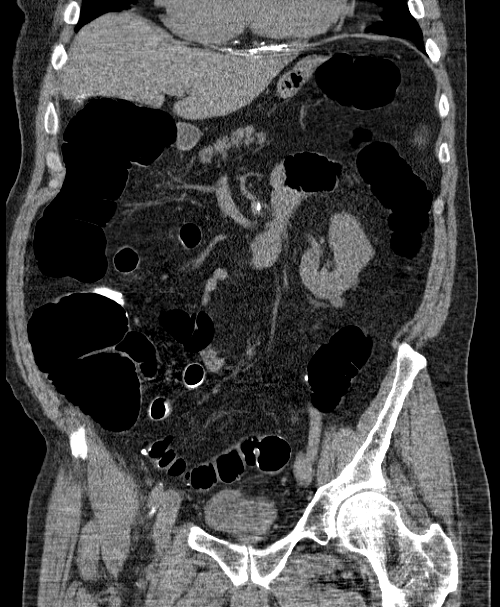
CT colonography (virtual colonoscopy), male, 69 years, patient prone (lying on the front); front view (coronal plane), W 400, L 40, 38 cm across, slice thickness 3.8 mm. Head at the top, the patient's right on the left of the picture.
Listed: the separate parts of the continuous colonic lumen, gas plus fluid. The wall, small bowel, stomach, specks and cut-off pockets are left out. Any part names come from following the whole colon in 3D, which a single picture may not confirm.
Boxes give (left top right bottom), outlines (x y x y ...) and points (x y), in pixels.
Colon lumen: 14 pieces.
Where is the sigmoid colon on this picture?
On the patient's right, (151 437 171 456), 0.7 cm wide, no fluid; on the patient's right, (161 451 173 465), 0.5 cm wide, gas-filled, no fluid; on the patient's right, (170 460 183 473), 0.7 cm wide, filled with gas; near the midline, (192 466 215 487), 1.3 cm wide, no fluid; near the midline, (218 453 241 481), 1.5 cm wide, filled with gas; near the midline, (243 442 253 462), 0.7 cm wide, filled with gas; on the patient's left, (258 437 289 468), 2.1 cm wide, gas-filled, no fluid.
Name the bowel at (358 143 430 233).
Descending colon, 3.1 cm wide, gas-filled, no fluid.
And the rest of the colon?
Ascending colon near the cecum, on the patient's right, outline (101 290 120 295 119 300 103 298 123 310 124 330 114 342 88 349 70 361 100 355 116 355 130 361 137 381 138 409 134 419 118 429 105 426 50 378 53 370 44 369 34 352 42 343 32 343 28 330 39 309 57 306 74 294 97 297 98 294 90 292), 4.7 cm wide, under 5% fluid, tagged (470 HU), fluid at (90 290 120 300).
Transverse colon, on the patient's right, (35 217 105 281), 4.1 cm wide, filled with gas.
Transverse colon, on the patient's right, outline (102 99 117 105 124 101 165 114 172 121 173 136 168 142 161 141 161 150 153 158 139 151 134 160 125 157 129 166 123 167 126 176 119 194 115 198 95 197 113 203 110 215 102 223 72 215 46 214 66 180 63 146 69 143 65 138 68 126 92 101), 4.8 cm wide, gas-filled, no fluid.
Sigmoid-descending junction, on the patient's left, outline (347 327 355 327 362 334 368 344 367 354 360 366 349 360 356 371 352 376 346 372 342 374 349 379 344 381 347 387 331 407 321 408 314 399 318 392 310 383 309 364 322 346 330 345 331 338), 2.6 cm wide, filled with gas.
Left colic (splenic) flexure, on the patient's left, (318 54 398 107), 3.1 cm wide, gas only.
Descending colon, on the patient's left, (394 234 416 252), 1.2 cm wide, no fluid.